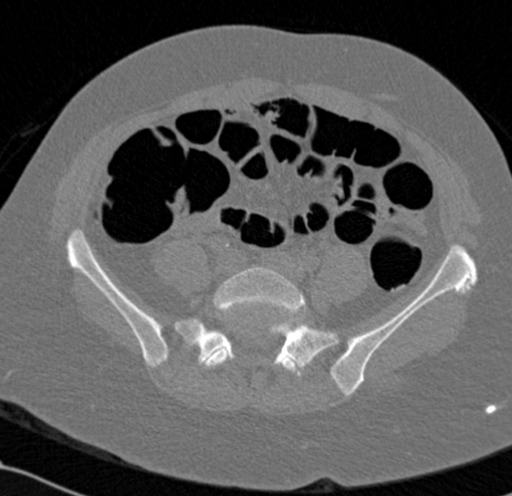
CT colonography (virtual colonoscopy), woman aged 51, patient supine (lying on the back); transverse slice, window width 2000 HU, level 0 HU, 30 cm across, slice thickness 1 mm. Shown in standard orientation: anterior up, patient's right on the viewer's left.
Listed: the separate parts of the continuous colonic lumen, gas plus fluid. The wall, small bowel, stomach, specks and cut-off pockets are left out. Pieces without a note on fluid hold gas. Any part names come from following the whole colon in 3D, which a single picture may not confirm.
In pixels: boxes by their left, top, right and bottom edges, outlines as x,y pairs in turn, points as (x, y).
Level: about 2 cm below the iliac crests. The open lumen of the colon shows in 2 places.
Cecum, on the patient's right, at outline (158,127,174,134,185,159,194,149,220,161,228,174,228,185,206,209,190,212,186,186,182,184,174,191,172,201,164,201,171,213,166,229,143,242,120,241,103,224,103,206,111,209,114,203,107,196,114,179,109,164,120,146,144,129,151,132,159,146,172,146,174,141): 3.7 cm wide. Sigmoid-descending junction, on the patient's left, at (l=371, t=241, r=420, b=289): 2.5 cm wide.
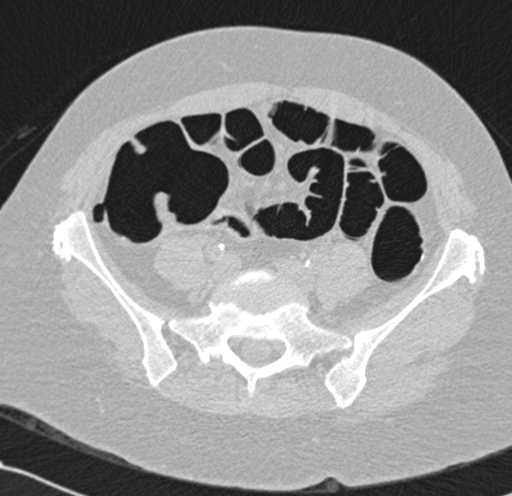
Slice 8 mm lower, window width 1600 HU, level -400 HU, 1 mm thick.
Colon lumen: 2 pieces.
Cecum, on the patient's right, at outline (167,121,179,127,190,149,212,155,223,163,227,184,211,211,192,223,179,221,169,209,169,193,155,192,152,206,159,231,146,241,134,241,112,228,105,208,101,219,95,220,94,208,105,200,122,146,128,142,137,155,143,154,148,147,136,135): 3.4 cm wide. Sigmoid-descending junction, on the patient's left, at (l=372, t=207, r=421, b=280): 2.7 cm wide.
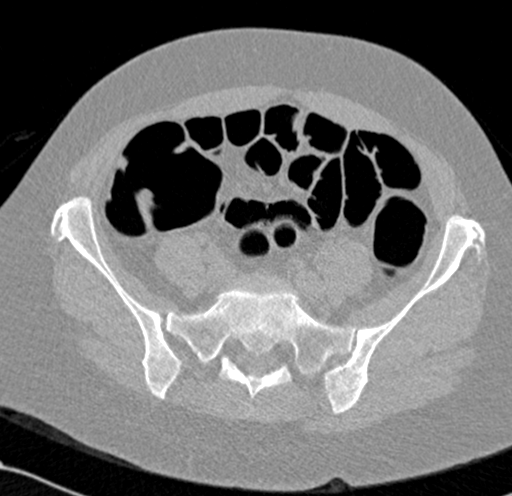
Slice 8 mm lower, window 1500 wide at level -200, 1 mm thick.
Colon lumen: 4 pieces.
Cecum, on the patient's right, at outline (161,122,175,123,182,129,183,140,172,153,181,154,192,148,219,169,213,207,186,225,161,230,154,224,155,195,149,188,141,187,133,192,133,198,144,231,127,234,111,223,106,212,115,175,118,170,123,174,126,171,129,160,123,153,133,138): 3.7 cm wide. Sigmoid colon, near the midline, at (l=241, t=232, r=267, b=253): 1.2 cm wide. Sigmoid colon, near the midline, at (l=275, t=228, r=294, b=246): 1.0 cm wide. Sigmoid-descending junction, on the patient's left, at (l=374, t=197, r=425, b=265): 2.8 cm wide.